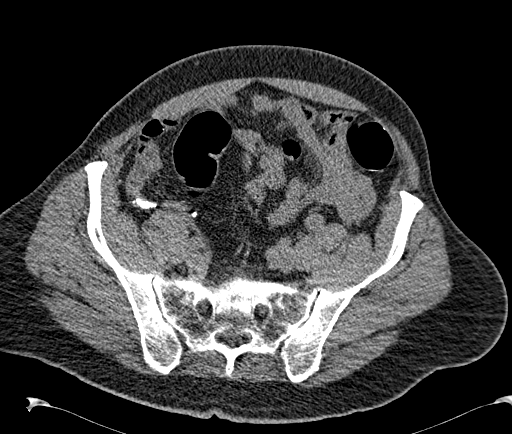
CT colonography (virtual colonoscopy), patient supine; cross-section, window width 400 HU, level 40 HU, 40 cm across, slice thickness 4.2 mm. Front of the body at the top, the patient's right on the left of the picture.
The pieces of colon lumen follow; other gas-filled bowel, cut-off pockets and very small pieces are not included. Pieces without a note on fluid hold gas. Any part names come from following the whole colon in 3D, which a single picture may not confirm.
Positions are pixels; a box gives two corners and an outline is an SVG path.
Level: about 7 cm below the iliac crests. Colon lumen: 3 pieces.
1. Sigmoid colon, on the patient's right: outline M209 112L221 117L228 127L229 135L218 152L203 150L204 154L214 161V172L204 185H192V180L177 168L175 146L188 123L196 116Z; 2.9 cm wide.
2. Sigmoid colon, on the patient's left: x1=286 y1=143 x2=299 y2=156; 0.7 cm wide.
3. Sigmoid colon, on the patient's left: x1=351 y1=123 x2=391 y2=168; 3.0 cm wide.